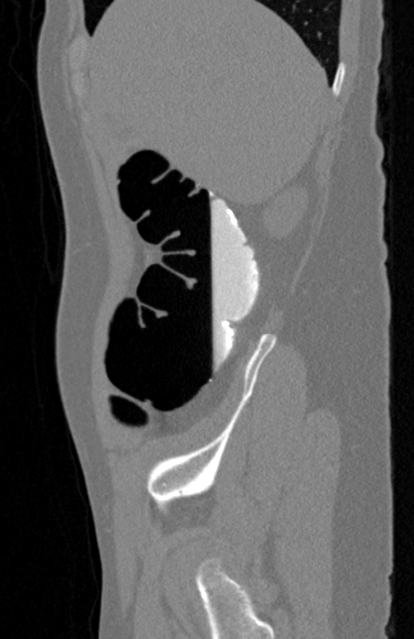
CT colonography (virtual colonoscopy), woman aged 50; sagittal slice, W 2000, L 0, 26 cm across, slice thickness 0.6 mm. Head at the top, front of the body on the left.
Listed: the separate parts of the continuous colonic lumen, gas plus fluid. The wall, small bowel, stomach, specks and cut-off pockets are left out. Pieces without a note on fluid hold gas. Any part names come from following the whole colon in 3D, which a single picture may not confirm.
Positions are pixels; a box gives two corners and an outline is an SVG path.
Position: supine, as the fluid layers on the back side.
The plane lies 9 cm right of the midline. 2 separate pieces of colon lumen.
| Part | Place | Width | Content |
| --- | --- | --- | --- |
| ascending colon near the cecum | outline M142 151L167 162L152 185L175 170L179 182H193L188 198L203 189L225 203L254 250L260 278L252 308L231 323L233 345L218 373L171 410L122 391L105 363L110 325L123 301L133 298L142 329V306L157 319L169 314L137 295L151 265L182 279L188 290L198 282L163 260L197 253L162 249L181 235L179 229L151 243L137 226L151 210L132 220L121 206L120 168Z | 5.1 cm | about 25% fluid, tagged (590 HU), up to 33 mm deep, fluid at x1=208 y1=193 x2=260 y2=374 |
| cecum | x1=111 y1=397 x2=145 y2=424 | 1.3 cm | gas |